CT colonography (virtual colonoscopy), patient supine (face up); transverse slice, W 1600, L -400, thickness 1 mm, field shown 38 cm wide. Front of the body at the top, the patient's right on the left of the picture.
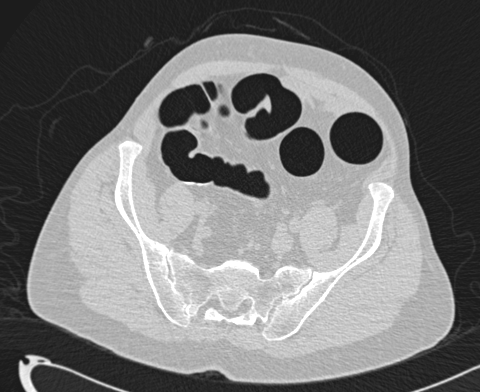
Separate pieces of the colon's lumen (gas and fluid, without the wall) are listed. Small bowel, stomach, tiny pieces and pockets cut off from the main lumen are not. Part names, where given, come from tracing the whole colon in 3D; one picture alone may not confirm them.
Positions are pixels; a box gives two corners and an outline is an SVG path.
The slice lies about 6 cm below the top of the iliac crests. Colon lumen: 6 pieces.
1. Loop of colon, on the patient's right: outline M192 85H198L201 88L209 103L208 109L204 112L193 111L181 124L170 126L163 124L159 111L162 102L172 92Z; 2.3 cm wide; filled with gas.
2. Loop of colon, on the patient's right: outline M183 130L196 140L195 147L187 153L188 158L201 154L211 159L220 158L224 164L232 167L242 165L247 174L259 171L268 187L266 196L258 197L227 185H219L212 179L204 182L179 179L164 161L161 148L166 134Z; 2.1 cm wide; gas-filled; some tagged residue lies along the wall.
3. Loop of colon, on the patient's right: x1=204 y1=82 x2=216 y2=99; 0.7 cm wide; no fluid.
4. Loop of colon, near the midline: outline M257 74L275 77L300 103L297 119L290 126L266 138L252 137L247 131L246 121L254 118L262 109L271 113L270 96L266 93L254 107L245 112L237 110L232 101L235 86L241 80Z; 2.3 cm wide; gas-filled, no fluid.
5. Loop of colon, on the patient's left: x1=280 y1=127 x2=323 y2=175; 3.3 cm wide; gas only.
6. Loop of colon, on the patient's left: x1=330 y1=113 x2=382 y2=163; 3.9 cm wide; no fluid.